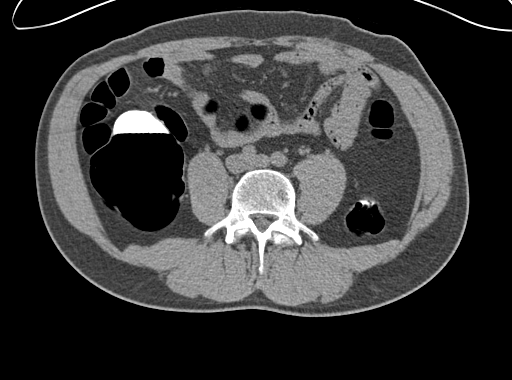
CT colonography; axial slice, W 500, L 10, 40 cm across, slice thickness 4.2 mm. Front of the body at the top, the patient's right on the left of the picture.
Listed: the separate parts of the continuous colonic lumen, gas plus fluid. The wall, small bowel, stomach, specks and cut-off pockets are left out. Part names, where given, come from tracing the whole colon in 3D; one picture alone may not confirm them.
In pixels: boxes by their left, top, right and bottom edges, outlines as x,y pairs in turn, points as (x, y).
Patient prone: fluid settles along the anterior wall.
Height: about 1 cm above the top of the iliac crests. Colon lumen: 6 pieces.
1. Cecum, on the patient's right: (l=91, t=111, r=182, b=215); 5.1 cm wide; fluid fills about 15%, tagged bright, near 910 HU, up to 20 mm deep, fluid at (l=115, t=111, r=166, b=135).
2. Cecum, on the patient's right: outline (173,204,175,204,176,206,175,212,173,216,164,225,152,229,140,227,140,225,146,222,148,218,166,211); 1.0 cm wide; no fluid.
3. Descending colon, on the patient's left: outline (352,212,362,213,367,216,370,222,368,226,366,228,362,228,354,221,351,221,349,223,348,217,351,215); 1.0 cm wide; no fluid.
4. Sigmoid colon near the descending colon, on the patient's left: (l=371, t=103, r=391, b=126); 1.5 cm wide; gas only.
5. Descending colon, on the patient's left: (l=371, t=218, r=383, b=232); 0.6 cm wide; no fluid.
6. Sigmoid-descending junction, on the patient's left: (l=375, t=130, r=390, b=136); 0.5 cm wide; filled with gas.